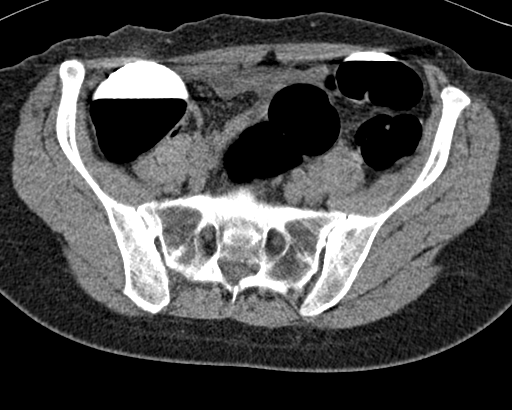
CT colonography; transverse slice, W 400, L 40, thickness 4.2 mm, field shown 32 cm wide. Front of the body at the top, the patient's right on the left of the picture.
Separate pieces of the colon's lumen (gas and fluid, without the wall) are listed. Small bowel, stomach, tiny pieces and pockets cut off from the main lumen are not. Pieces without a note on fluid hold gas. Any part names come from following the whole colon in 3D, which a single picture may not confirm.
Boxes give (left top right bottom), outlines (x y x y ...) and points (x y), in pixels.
Position: prone (face down), as the fluid layers on the front side.
The slice lies about 7 cm below the top of the iliac crests. Colon lumen: 4 pieces.
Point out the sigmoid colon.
Near the midline, outline (295 86 307 86 324 94 337 118 335 138 319 152 299 150 296 162 276 170 247 171 235 167 233 151 249 131 267 125 288 141 285 129 270 117 270 108 281 92), 3.2 cm wide; on the patient's left, (338 53 420 107), 2.6 cm wide, 15% of it is fluid, tagged bright, near 610 HU, up to 7 mm deep, fluid at (344 53 395 63); on the patient's left, (358 116 419 166), 1.9 cm wide.
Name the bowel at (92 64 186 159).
Cecum, 4.9 cm wide, about 40% fluid, contrast-tagged, about 680 HU, up to 25 mm deep, fluid at (93 64 186 102).
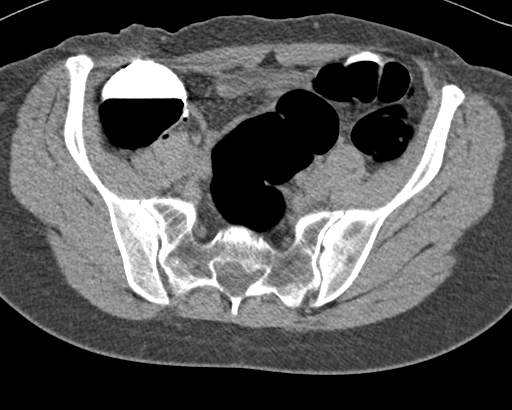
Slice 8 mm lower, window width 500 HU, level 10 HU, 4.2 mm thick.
Colon lumen: 6 pieces.
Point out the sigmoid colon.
Near the midline, outline (298 91 316 97 334 112 334 141 323 152 312 151 309 162 287 178 261 180 281 202 273 220 258 224 233 219 223 211 214 193 214 151 247 121 271 114 284 122 287 116 279 109 279 103 284 96), 3.8 cm wide; on the patient's left, (317 66 347 98), 1.7 cm wide; on the patient's left, (348 53 377 100), 1.4 cm wide, fluid fills about 25%, tagged (460 HU), up to 8 mm deep, fluid at (348 53 377 65); on the patient's left, (352 115 403 158), 2.0 cm wide; on the patient's left, (380 64 408 99), 1.5 cm wide.
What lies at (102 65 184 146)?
Cecum, 4.5 cm wide, 45% of it is fluid, tagged (690 HU), up to 24 mm deep, fluid at (103 65 184 102).
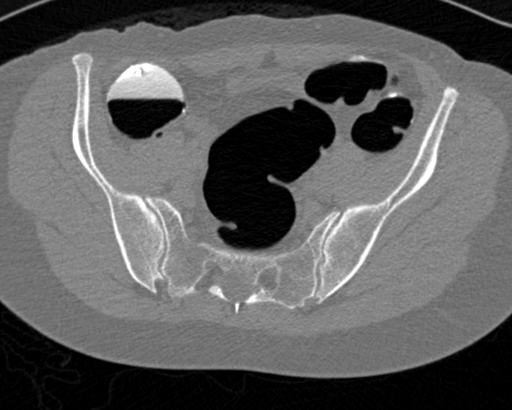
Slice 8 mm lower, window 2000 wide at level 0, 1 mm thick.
4 separate pieces of colon lumen.
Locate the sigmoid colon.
Sigmoid colon near the rectum, near the midline, outline (297 100 328 116 334 128 332 140 326 147 318 147 317 158 296 178 283 181 271 173 266 175 268 182 286 189 292 198 294 217 288 230 264 247 230 244 219 229 235 230 237 224 214 215 204 195 211 147 248 117 276 108 291 111), 4.2 cm wide; on the patient's left, (305 56 386 104), 2.2 cm wide, 5% of it is fluid, tagged (380 HU), up to 5 mm deep, fluid at (349 56 375 63); on the patient's left, outline (390 93 398 93 402 99 408 101 412 110 409 123 406 127 396 124 391 126 394 134 401 134 400 139 392 147 383 150 369 150 361 147 352 137 355 122 363 114 373 112), 2.3 cm wide, under 5% fluid, tagged bright, near 530 HU, up to 4 mm deep, fluid at (387 93 401 98).
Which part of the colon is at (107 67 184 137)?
Cecum, 4.1 cm wide, about 50% fluid, tagged bright, near 660 HU, up to 23 mm deep, fluid at (107 67 184 102).